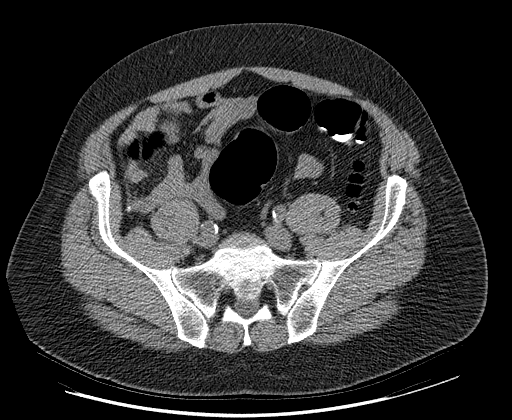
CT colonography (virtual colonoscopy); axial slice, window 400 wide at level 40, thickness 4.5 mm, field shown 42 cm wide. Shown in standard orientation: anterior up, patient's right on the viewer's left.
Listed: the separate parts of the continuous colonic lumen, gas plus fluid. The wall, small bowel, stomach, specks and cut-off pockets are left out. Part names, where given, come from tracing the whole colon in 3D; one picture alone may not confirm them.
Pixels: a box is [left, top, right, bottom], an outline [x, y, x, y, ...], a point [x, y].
The fluid lies against the posterior wall of the bowel, so the patient is supine (lying on the back).
Level: about 6 cm below the top of the iliac crests. Colon lumen: 3 pieces.
| Part | Side | Place | Width | Content |
| --- | --- | --- | --- | --- |
| sigmoid colon | near the midline | [210, 130, 275, 202] | 4.0 cm | filled with gas |
| sigmoid colon | on the patient's left | [259, 86, 309, 129] | 3.3 cm | filled with gas |
| sigmoid colon | on the patient's left | [316, 100, 359, 140] | 2.4 cm | fluid fills about 10%, contrast-tagged, about 590 HU, up to 7 mm deep, fluid at [333, 132, 350, 140] |